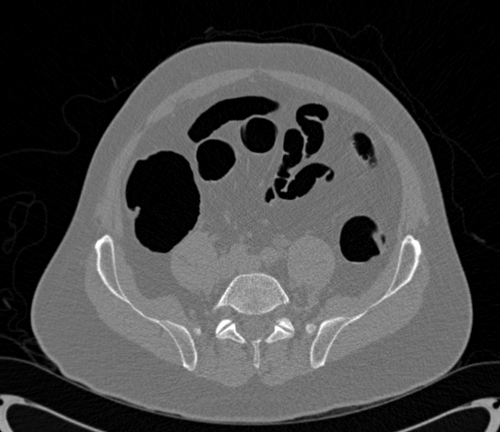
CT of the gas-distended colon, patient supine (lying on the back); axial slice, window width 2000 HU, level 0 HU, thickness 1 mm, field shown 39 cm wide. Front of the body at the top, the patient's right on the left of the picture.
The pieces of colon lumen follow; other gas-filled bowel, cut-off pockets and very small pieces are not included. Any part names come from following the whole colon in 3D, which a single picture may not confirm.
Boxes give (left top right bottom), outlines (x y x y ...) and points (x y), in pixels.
Level: about 4 cm below the iliac crests. 5 separate pieces of colon lumen.
1. Cecum, on the patient's right: (126 151 199 252); 4.8 cm wide; gas only.
2. Sigmoid colon, on the patient's right: (197 140 234 179); 2.7 cm wide; gas only.
3. Sigmoid colon, near the midline: (241 118 274 152); 2.3 cm wide; no fluid.
4. Junction of the sigmoid and descending colon, on the patient's left: (340 216 378 261); 2.5 cm wide; filled with gas.
5. Sigmoid colon, on the patient's left: outline (358 133 363 134 367 137 371 145 372 155 367 153 366 158 359 153 356 147 357 142 354 138 355 134); 1.1 cm wide; gas-filled, no fluid.
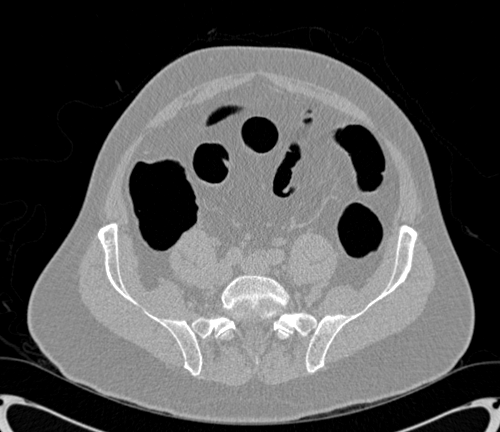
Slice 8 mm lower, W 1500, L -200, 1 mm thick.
Colon lumen: 5 pieces.
1. Cecum, on the patient's right: (129 160 197 250); 4.7 cm wide; filled with gas.
2. Sigmoid colon, on the patient's right: (193 144 227 182); 2.2 cm wide; filled with gas.
3. Sigmoid colon, near the midline: (242 117 277 152); 2.5 cm wide; no fluid.
4. Sigmoid colon, on the patient's left: outline (349 125 359 125 366 129 373 136 382 153 384 167 379 173 381 180 372 190 363 190 360 187 350 153 336 140 337 131); 2.4 cm wide; filled with gas.
5. Junction of the sigmoid and descending colon, on the patient's left: (338 203 381 256); 3.3 cm wide; no fluid.
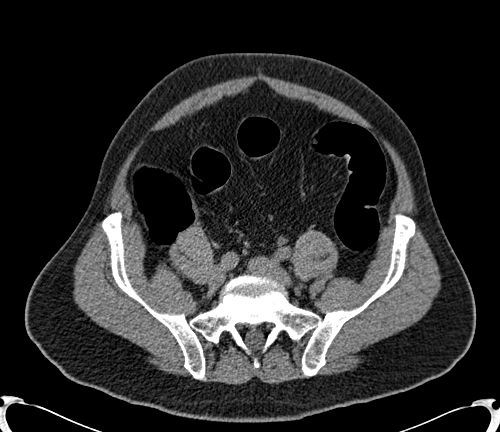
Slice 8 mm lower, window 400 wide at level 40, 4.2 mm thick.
Colon lumen: 4 pieces.
1. Cecum, on the patient's right: outline (143 169 156 171 161 178 170 176 187 196 192 219 175 233 170 242 154 235 147 218 147 207 140 206 136 181); 3.4 cm wide; no fluid.
2. Sigmoid colon, on the patient's right: (193 149 229 186); 2.3 cm wide; filled with gas.
3. Sigmoid colon, near the midline: (239 118 278 155); 2.8 cm wide; gas-filled, no fluid.
4. Sigmoid colon near the descending colon, on the patient's left: outline (333 123 356 126 367 132 383 159 384 180 378 195 371 203 358 204 364 210 375 211 376 233 358 248 341 238 335 224 338 206 354 170 350 168 352 155 349 152 339 154 320 148 320 132); 3.0 cm wide; gas-filled, no fluid.